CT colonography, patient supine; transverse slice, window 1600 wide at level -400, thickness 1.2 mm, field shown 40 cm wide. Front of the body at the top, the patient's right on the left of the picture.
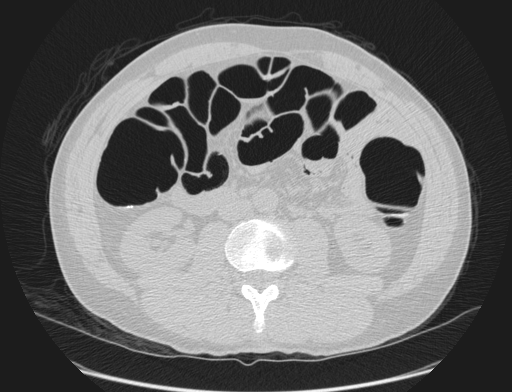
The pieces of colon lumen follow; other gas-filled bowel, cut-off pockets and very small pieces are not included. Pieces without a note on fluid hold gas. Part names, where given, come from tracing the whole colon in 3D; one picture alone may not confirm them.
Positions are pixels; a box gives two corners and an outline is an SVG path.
The slice lies about 5 cm above the iliac crests. Colon lumen: 4 pieces.
| Part | Side | Place | Width | Content |
| --- | --- | --- | --- | --- |
| ascending colon | on the patient's right | x1=97 y1=118 x2=183 y2=209 | 5.1 cm | a little fluid, up to 5 mm deep, fluid at x1=117 y1=204 x2=133 y2=209 |
| ascending colon | on the patient's right | outline M142 108H150L159 112L164 116L166 120V125L157 124L138 115V110Z | 0.9 cm | gas |
| descending colon | on the patient's left | x1=360 y1=138 x2=423 y2=206 | 4.0 cm | gas |
| descending colon | on the patient's left | x1=386 y1=218 x2=401 y2=225 | 0.6 cm | gas |
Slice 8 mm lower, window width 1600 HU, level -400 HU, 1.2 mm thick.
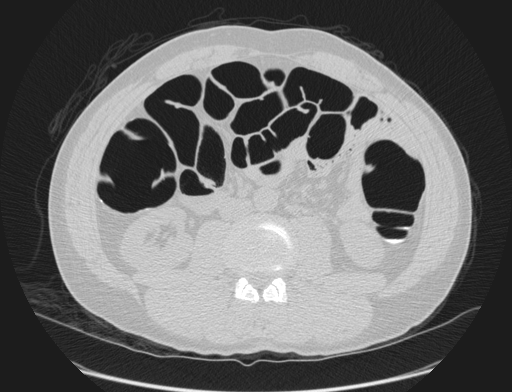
3 separate pieces of colon lumen.
| Part | Side | Place | Width | Content |
| --- | --- | --- | --- | --- |
| ascending colon | on the patient's right | x1=98 y1=119 x2=175 y2=212 | 3.9 cm | gas |
| descending colon | on the patient's left | x1=362 y1=141 x2=424 y2=210 | 4.1 cm | gas |
| descending colon | on the patient's left | outline M375 212L411 215L413 219L411 224L397 225L392 227L396 230L405 231V234L401 237V241L397 243H391L384 239V236L377 229L381 225L373 219V213Z | 1.2 cm | about 10% fluid, tagged bright, near 450 HU, up to 5 mm deep, fluid at x1=384 y1=237 x2=401 y2=243 |
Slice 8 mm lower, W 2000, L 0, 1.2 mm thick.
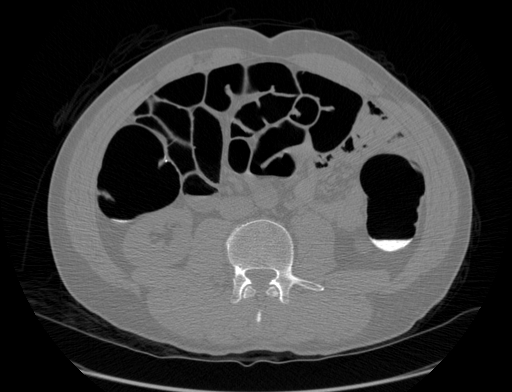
The open lumen of the colon shows in 2 places.
| Part | Side | Place | Width | Content |
| --- | --- | --- | --- | --- |
| ascending colon | on the patient's right | x1=98 y1=125 x2=179 y2=223 | 4.4 cm | under 5% fluid, tagged bright, near 250 HU, up to 5 mm deep, fluid at x1=111 y1=217 x2=128 y2=223 |
| descending colon | on the patient's left | x1=360 y1=155 x2=424 y2=250 | 4.2 cm | fluid fills about 10%, tagged bright, near 1040 HU, up to 11 mm deep, fluid at x1=372 y1=237 x2=410 y2=250 |